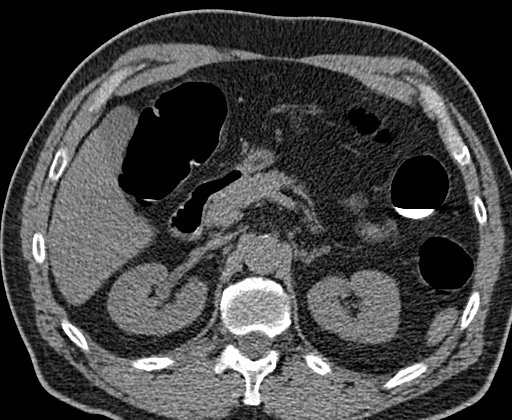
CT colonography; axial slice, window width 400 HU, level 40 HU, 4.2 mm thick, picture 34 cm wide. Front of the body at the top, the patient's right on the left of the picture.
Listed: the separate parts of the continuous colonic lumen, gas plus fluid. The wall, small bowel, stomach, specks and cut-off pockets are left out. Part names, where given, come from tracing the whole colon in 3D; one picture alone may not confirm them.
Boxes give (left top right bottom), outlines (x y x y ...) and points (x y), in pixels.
Position: supine (face up), as the fluid layers on the back side.
The slice lies about 12 cm above the top of the iliac crests. Colon lumen: 3 pieces.
Hepatic flexure running into the ascending colon, on the patient's right, at outline (189 83 209 85 223 98 225 113 214 146 202 161 189 156 186 174 162 196 146 197 128 191 121 180 128 180 124 164 142 113 149 109 160 120 162 113 156 103): 4.0 cm wide, filled with gas. Transverse colon, on the patient's left, at (392 157 445 217): 3.4 cm wide, about 10% fluid, tagged (1050 HU), up to 8 mm deep, fluid at (396 206 433 217). Descending colon near the splenic flexure, on the patient's left, at (421 239 471 284): 2.8 cm wide, gas only.